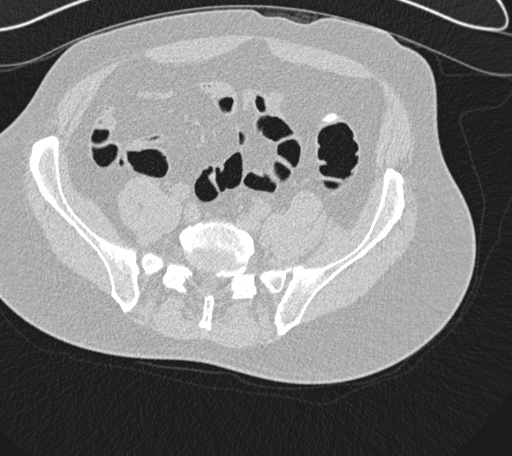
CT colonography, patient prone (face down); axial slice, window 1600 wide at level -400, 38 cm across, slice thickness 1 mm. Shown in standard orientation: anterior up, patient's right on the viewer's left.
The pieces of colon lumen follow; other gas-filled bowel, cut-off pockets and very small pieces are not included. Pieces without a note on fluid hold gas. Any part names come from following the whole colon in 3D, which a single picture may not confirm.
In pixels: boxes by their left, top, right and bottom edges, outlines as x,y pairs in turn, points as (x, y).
The slice lies about 4 cm below the iliac crests. The open lumen of the colon shows in one place.
1. Sigmoid-descending junction, on the patient's left: (l=318, t=123, r=357, b=178); 2.6 cm wide.